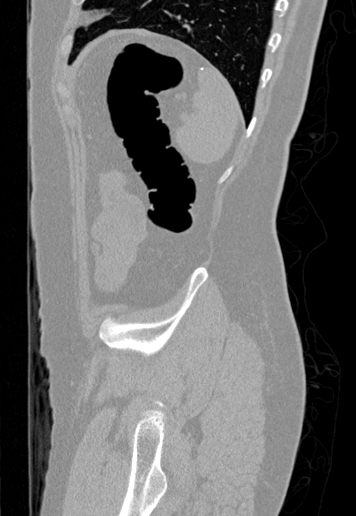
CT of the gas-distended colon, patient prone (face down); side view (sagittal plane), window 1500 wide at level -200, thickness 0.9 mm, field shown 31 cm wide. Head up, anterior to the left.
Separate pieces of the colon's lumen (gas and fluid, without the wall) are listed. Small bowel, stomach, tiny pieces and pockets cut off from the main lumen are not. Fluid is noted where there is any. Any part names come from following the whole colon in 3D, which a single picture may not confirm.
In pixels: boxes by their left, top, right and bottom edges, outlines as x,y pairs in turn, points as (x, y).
The plane lies 10 cm left of the midline. Colon lumen: one piece.
Descending colon running into the splenic flexure at outline (132,44,174,58,181,67,176,85,158,92,143,90,145,96,155,98,159,110,155,119,168,129,169,144,164,147,174,148,183,161,180,165,187,168,186,177,193,181,194,198,186,209,191,222,180,231,162,227,148,216,148,210,155,209,149,193,158,189,148,188,142,172,133,166,124,138,115,131,111,118,108,80,117,56): 3.9 cm wide.